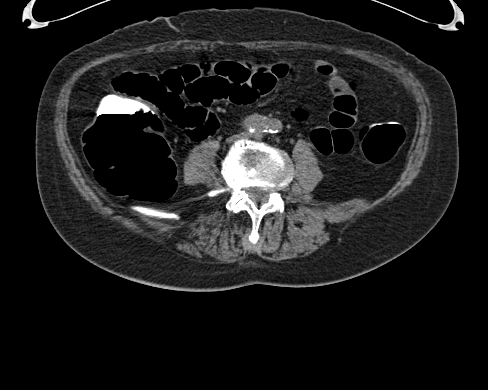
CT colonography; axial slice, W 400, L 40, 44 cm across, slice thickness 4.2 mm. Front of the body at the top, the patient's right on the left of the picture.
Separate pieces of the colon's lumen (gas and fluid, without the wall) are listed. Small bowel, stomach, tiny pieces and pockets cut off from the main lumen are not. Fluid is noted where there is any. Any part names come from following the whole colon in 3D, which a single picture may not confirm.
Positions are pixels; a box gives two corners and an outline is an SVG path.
Position: prone (lying on the front), as the fluid layers on the front side.
Level: at the top of the iliac crests. 2 separate pieces of colon lumen.
Cecum near the ascending colon, on the patient's right, at x1=84 y1=96 x2=175 y2=199: 4.5 cm wide, 10% of it is fluid, contrast-tagged, about 830 HU, up to 19 mm deep, fluid at x1=98 y1=96 x2=135 y2=116. Junction of the sigmoid and descending colon, on the patient's left, at x1=363 y1=125 x2=403 y2=161: 2.8 cm wide.